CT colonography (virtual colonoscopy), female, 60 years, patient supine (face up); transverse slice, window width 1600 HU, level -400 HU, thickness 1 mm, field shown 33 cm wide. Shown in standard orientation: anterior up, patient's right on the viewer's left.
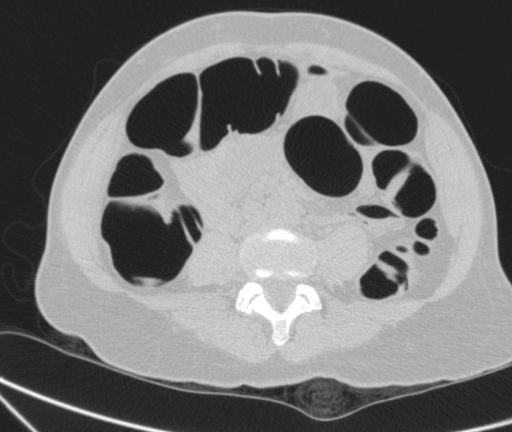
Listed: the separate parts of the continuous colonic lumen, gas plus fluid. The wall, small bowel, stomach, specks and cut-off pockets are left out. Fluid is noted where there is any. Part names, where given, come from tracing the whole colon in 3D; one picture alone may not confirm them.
Pixels: a box is [left, top, right, bottom], an outline [x, y, x, y, ...], a point [x, y].
Height: about 2 cm above the top of the iliac crests. Colon lumen: 13 pieces.
1. Ascending colon near the right colic (hepatic) flexure, on the patient's right: [102, 204, 191, 281]; 3.9 cm wide.
2. Ascending colon, on the patient's right: [109, 155, 162, 195]; 2.4 cm wide.
3. Transverse colon, on the patient's right: [127, 74, 196, 155]; 3.6 cm wide.
4. Right colic (hepatic) flexure running into the ascending colon, on the patient's right: [181, 207, 200, 240]; 0.6 cm wide.
5. Transverse colon, near the midline: [200, 58, 296, 149]; 3.9 cm wide.
6. Sigmoid colon, on the patient's left: [285, 116, 361, 195]; 3.9 cm wide.
7. Transverse colon, on the patient's left: [346, 118, 366, 142]; 0.6 cm wide.
8. Transverse colon, on the patient's left: [347, 82, 416, 144]; 3.1 cm wide.
9. Descending colon, on the patient's left: [361, 266, 396, 297]; 1.6 cm wide.
10. Sigmoid colon, on the patient's left: outline [384, 151, 398, 151, 406, 156, 407, 162, 391, 176, 384, 187, 380, 187, 377, 183, 377, 178, 374, 173, 373, 162, 375, 158]; 1.6 cm wide.
11. Descending colon, on the patient's left: [380, 252, 405, 271]; 0.6 cm wide.
12. Sigmoid colon, on the patient's left: [396, 166, 434, 216]; 2.1 cm wide.
13. Sigmoid-descending junction, on the patient's left: [416, 219, 436, 238]; 1.1 cm wide.